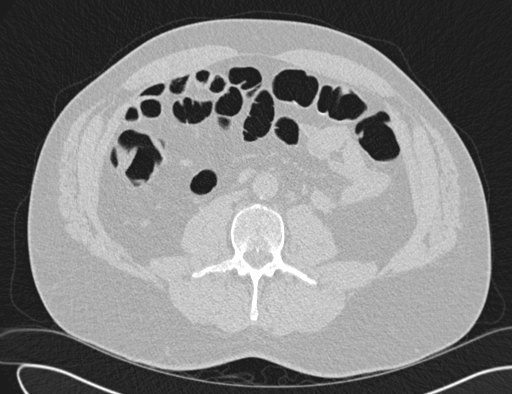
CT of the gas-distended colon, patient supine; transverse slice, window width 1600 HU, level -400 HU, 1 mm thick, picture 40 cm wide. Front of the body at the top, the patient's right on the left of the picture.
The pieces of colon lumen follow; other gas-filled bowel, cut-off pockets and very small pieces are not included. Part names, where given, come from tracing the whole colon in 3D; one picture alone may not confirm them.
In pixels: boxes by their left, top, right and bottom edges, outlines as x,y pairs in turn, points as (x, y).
Level: about 4 cm above the top of the iliac crests. Colon lumen: 4 pieces.
| Part | Side | Place | Width | Content |
| --- | --- | --- | --- | --- |
| ascending colon | on the patient's right | outline (128,130,146,135,160,156,158,161,155,160,153,162,152,170,147,179,131,178,126,173,138,150,137,145,127,147,120,142,119,137) | 1.6 cm | gas only |
| sigmoid colon | on the patient's left | (l=273, t=70, r=317, b=106) | 2.4 cm | no fluid |
| sigmoid colon | on the patient's left | (l=318, t=86, r=365, b=119) | 1.8 cm | no fluid |
| descending colon | on the patient's left | outline (379,112,383,112,388,116,388,120,384,120,383,123,391,130,399,149,394,157,375,159,359,141,364,136,364,130,356,132,358,123,375,116) | 2.5 cm | no fluid |